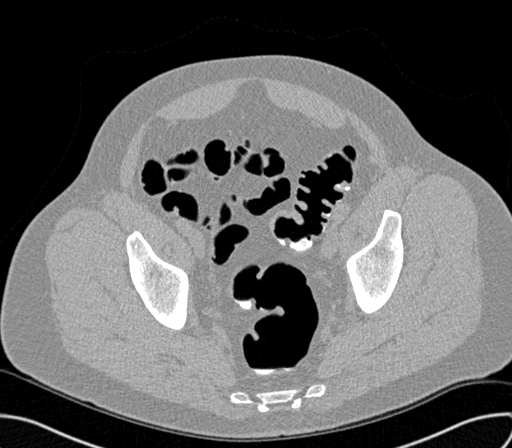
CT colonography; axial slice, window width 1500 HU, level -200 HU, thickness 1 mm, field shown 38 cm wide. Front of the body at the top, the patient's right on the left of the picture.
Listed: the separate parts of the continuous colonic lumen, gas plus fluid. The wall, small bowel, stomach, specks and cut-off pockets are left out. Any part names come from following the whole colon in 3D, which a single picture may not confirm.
In pixels: boxes by their left, top, right and bottom edges, outlines as x,y pairs in turn, points as (x, y).
The fluid lies against the posterior wall of the bowel, so the patient is supine (lying on the back).
The slice lies about 12 cm below the iliac crests. The open lumen of the colon shows in 3 places.
Sigmoid colon near the rectum, near the midline, at (l=234, t=264, r=317, b=374): 3.6 cm wide, 5% of it is fluid, tagged bright, near 370 HU, up to 6 mm deep, fluid at (l=236, t=298, r=251, b=308) and (l=252, t=367, r=291, b=374). Sigmoid colon, on the patient's left, at outline (335,154,349,163,351,179,343,179,332,186,334,191,342,195,334,203,325,197,320,199,330,209,328,212,320,212,320,216,325,219,319,222,320,232,312,239,311,245,302,250,280,243,275,232,278,219,292,219,299,226,305,222,295,206,302,211,308,210,308,204,297,197,298,189,307,194,311,192,308,186,299,182,300,178,306,177,302,172,311,171,319,175,321,171,318,166,326,171,329,167,325,161): 1.8 cm wide, 10% of it is fluid, tagged bright, near 600 HU, up to 13 mm deep, fluid at (l=278, t=234, r=316, b=250). Sigmoid colon, on the patient's left, at (l=344, t=146, r=354, b=159): 0.7 cm wide, gas-filled, no fluid.